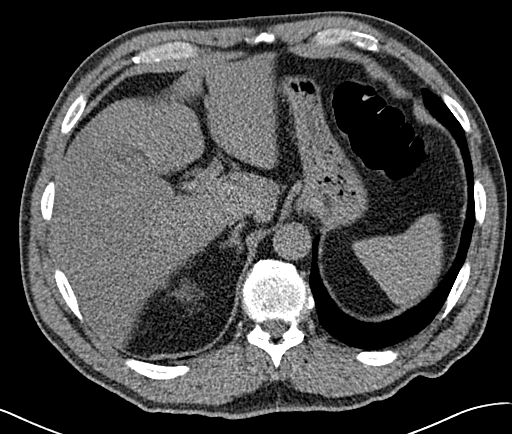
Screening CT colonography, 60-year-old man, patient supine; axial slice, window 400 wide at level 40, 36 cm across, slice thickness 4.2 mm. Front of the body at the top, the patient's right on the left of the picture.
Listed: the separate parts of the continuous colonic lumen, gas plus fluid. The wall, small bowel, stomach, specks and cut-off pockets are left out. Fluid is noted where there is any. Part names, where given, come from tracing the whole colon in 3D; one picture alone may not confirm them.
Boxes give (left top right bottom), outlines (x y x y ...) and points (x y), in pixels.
Level: about 18 cm above the top of the iliac crests. One piece of colon lumen.
1. Loop of colon, on the patient's left: outline (344 85 371 90 372 93 364 90 361 93 359 99 363 103 373 98 383 101 374 112 377 116 386 108 401 114 402 121 396 128 407 126 412 131 406 148 409 150 416 144 422 147 405 173 394 176 386 167 368 166 353 149 350 133 339 126 334 106 336 92); 3.2 cm wide.
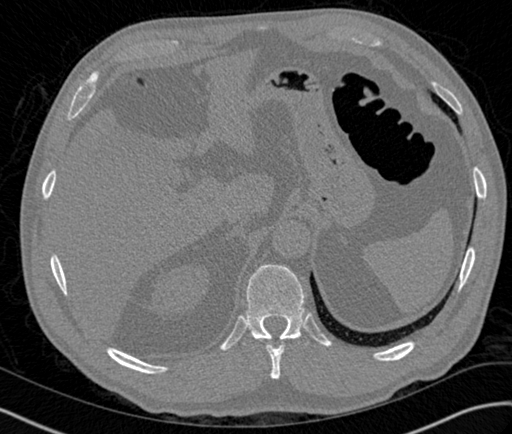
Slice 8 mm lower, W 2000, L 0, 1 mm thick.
Colon lumen: one piece.
1. Loop of colon, on the patient's left: outline (351 73 371 81 378 89 377 94 364 85 364 96 357 101 360 107 381 100 383 105 374 112 377 116 387 109 396 110 400 116 396 123 411 126 405 136 408 141 418 133 425 143 432 144 427 167 407 183 386 179 377 168 367 164 353 146 349 133 339 124 333 93 346 84 343 77); 3.5 cm wide.
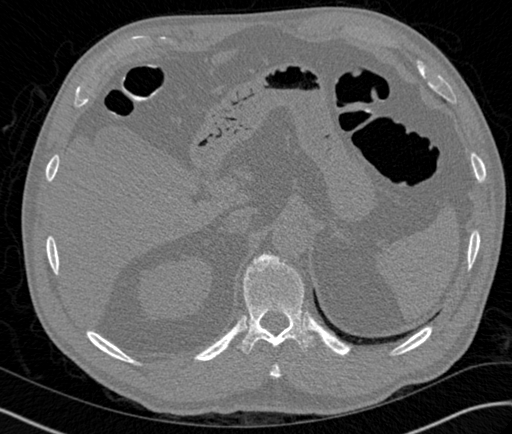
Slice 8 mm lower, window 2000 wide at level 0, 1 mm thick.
5 separate pieces of colon lumen.
1. Loop of colon, on the patient's right: (105 90 132 114); 1.4 cm wide; gas-filled; some tagged residue lies along the wall.
2. Loop of colon, on the patient's right: (124 67 162 95); 1.9 cm wide; gas, with bright residue at its wall.
3. Loop of colon, on the patient's left: outline (364 70 381 77 386 82 388 88 386 97 380 98 376 88 372 86 369 91 370 101 355 100 343 102 341 106 337 105 336 85 339 79 346 73 349 73 354 78 358 77); 1.8 cm wide.
4. Loop of colon, on the patient's left: outline (359 111 369 114 368 117 349 130 345 130 341 127 339 120 341 114 354 113); 1.2 cm wide.
5. Loop of colon, on the patient's left: outline (379 118 400 124 407 135 413 132 426 138 429 151 434 147 437 149 435 169 428 177 411 185 406 180 392 181 354 144 353 134); 3.3 cm wide.